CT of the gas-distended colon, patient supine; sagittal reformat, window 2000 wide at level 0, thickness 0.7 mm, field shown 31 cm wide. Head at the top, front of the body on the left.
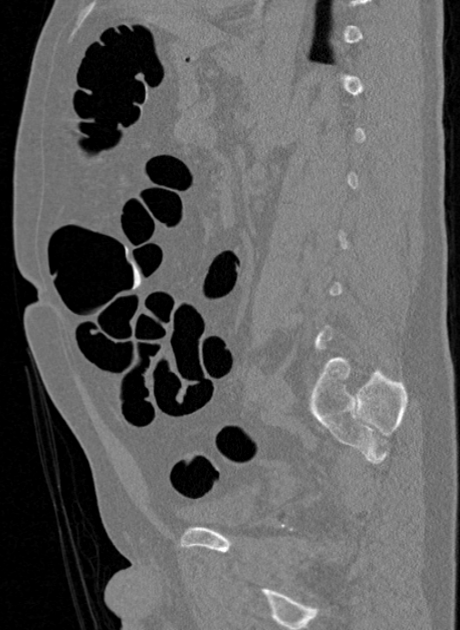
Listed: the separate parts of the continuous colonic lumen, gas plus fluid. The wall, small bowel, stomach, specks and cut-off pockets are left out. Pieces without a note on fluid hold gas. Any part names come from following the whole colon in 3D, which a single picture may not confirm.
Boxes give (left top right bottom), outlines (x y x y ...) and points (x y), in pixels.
The plane lies 3 cm left of the midline. 4 separate pieces of colon lumen.
Transverse colon at (49 225 140 313): 4.7 cm wide, a little fluid, contrast-tagged, about 820 HU, up to 7 mm deep, fluid at (131 265 140 288). Splenic flexure running into the transverse colon at outline (123 25 131 32 133 26 141 26 150 33 162 77 157 85 151 86 142 71 134 74 147 92 141 103 131 103 138 107 137 118 126 126 116 124 120 135 115 144 89 151 80 143 90 137 80 124 94 123 95 118 81 117 75 109 74 97 79 90 89 96 93 92 79 85 77 74 88 48 94 42 105 46 101 35 109 28 120 34 118 27): 3.5 cm wide. Sigmoid colon at (171 457 218 497): 2.2 cm wide. Upper rectum or lowest sigmoid colon at (216 427 254 460): 1.9 cm wide.